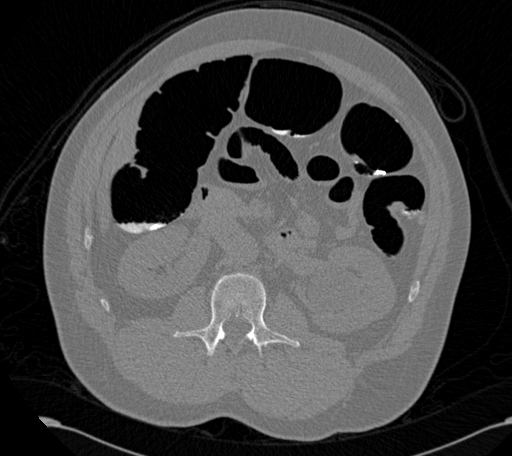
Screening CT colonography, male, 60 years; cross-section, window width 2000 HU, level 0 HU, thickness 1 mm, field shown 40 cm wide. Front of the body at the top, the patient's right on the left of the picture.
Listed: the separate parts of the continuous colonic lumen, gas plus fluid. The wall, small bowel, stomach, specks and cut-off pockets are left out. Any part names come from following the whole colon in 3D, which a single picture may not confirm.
Positions are pixels; a box gives two corners and an outline is an SVG path.
Position: supine (face up), as the fluid layers on the posterior side.
The slice lies about 8 cm above the top of the iliac crests. The open lumen of the colon shows in 4 places.
1. Colon, on the patient's right: outline M247 55L251 61L236 99L237 108L226 107L231 118L216 135L205 131L213 144L204 163L196 168V183L187 206L156 229L135 233L120 227L113 215L112 182L127 164L139 170L140 178L147 176L148 168L136 163L135 158L140 151L136 137L142 129L139 120L146 101L155 92L161 94L162 85L178 74L198 72L205 63Z; 5.3 cm wide; under 5% fluid, tagged (520 HU), up to 10 mm deep, fluid at x1=118 y1=221 x2=166 y2=233.
2. Colon, on the patient's left: x1=245 y1=59 x2=341 y2=137; 5.6 cm wide; a little fluid, tagged bright, near 760 HU, up to 5 mm deep, fluid at x1=272 y1=128 x2=289 y2=134.
3. Colon, on the patient's left: x1=341 y1=103 x2=412 y2=174; 3.9 cm wide; under 5% fluid, contrast-tagged, about 1980 HU, up to 5 mm deep, fluid at x1=375 y1=168 x2=385 y2=174.
4. Colon, on the patient's left: outline M408 175L421 184L423 201L420 208L414 209H408L402 200H393L385 206L402 235V242L396 253H387L373 239L371 231L375 227L367 222L364 215L365 193L375 179Z; 2.2 cm wide; gas-filled; some tagged residue lies along the wall.